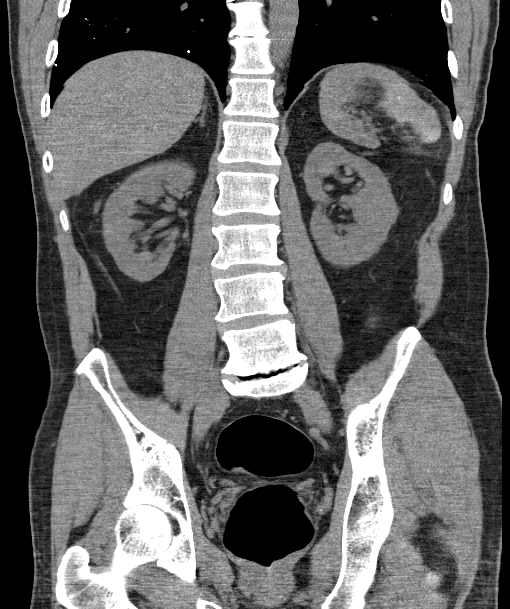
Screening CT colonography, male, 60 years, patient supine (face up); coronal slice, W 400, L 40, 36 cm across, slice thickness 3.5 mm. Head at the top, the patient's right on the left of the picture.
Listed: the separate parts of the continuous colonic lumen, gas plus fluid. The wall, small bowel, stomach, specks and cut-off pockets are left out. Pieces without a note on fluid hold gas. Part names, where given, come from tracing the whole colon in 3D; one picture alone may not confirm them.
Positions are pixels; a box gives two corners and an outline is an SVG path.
2 separate pieces of colon lumen.
Sigmoid colon near the rectum, near the midline, at x1=217 y1=416 x2=311 y2=475: 3.9 cm wide. Rectum, near the midline, at x1=225 y1=487 x2=312 y2=561: 3.9 cm wide.